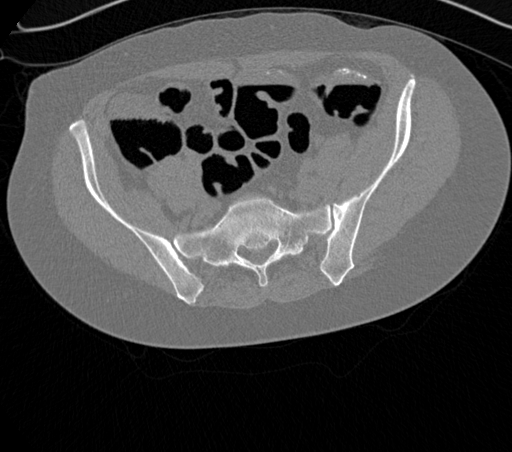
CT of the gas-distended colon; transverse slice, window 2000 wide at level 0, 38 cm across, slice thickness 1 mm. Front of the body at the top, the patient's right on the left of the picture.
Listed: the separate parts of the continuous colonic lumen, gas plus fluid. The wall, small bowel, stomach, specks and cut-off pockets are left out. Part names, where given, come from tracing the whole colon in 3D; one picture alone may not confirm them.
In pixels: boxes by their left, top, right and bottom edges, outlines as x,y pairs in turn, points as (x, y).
The fluid lies against the front wall of the bowel, so the patient is prone (face down).
Height: about 6 cm below the iliac crests. 7 separate pieces of colon lumen.
Cecum, on the patient's right, at (l=109, t=94, r=180, b=167): 3.4 cm wide, about 35% fluid, not tagged, about 30 HU, up to 21 mm deep, fluid at (l=109, t=94, r=161, b=121). Sigmoid colon, near the midline, at outline (214,154,223,158,226,164,235,168,239,166,236,157,240,155,245,156,252,170,251,176,243,181,240,186,229,192,224,192,222,189,223,185,215,180,211,183,215,194,209,193,204,187,202,163): 1.8 cm wide, gas only. Sigmoid colon, near the midline, at (l=235, t=68, r=292, b=138): 2.4 cm wide, 30% of it is fluid, untagged (40 HU), up to 15 mm deep, fluid at (l=236, t=68, r=291, b=87). Sigmoid colon, near the midline, at (l=252, t=153, r=268, b=166): 0.6 cm wide, no fluid. Sigmoid colon, near the midline, at (l=256, t=141, r=279, b=157): 1.0 cm wide, gas only. Sigmoid colon, on the patient's left, at (l=313, t=68, r=379, b=117): 2.9 cm wide, fluid fills about 40%, fluid at (l=313, t=68, r=376, b=95). Sigmoid colon, on the patient's left, at (l=354, t=113, r=369, b=124): 0.8 cm wide, no fluid.
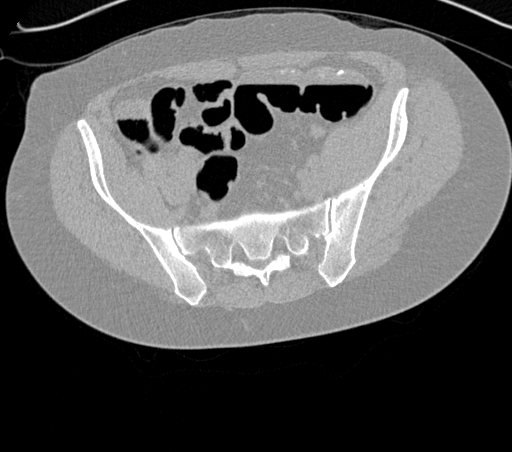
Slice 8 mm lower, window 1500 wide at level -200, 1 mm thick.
Colon lumen: 3 pieces.
Cecum, on the patient's right, at (l=117, t=101, r=148, b=142): 1.8 cm wide, 45% of it is fluid, not tagged, about 30 HU, up to 15 mm deep, fluid at (l=117, t=101, r=141, b=120). Sigmoid colon, on the patient's right, at (l=197, t=156, r=236, b=199): 2.1 cm wide, gas only. Sigmoid colon, on the patient's left, at outline (257,66,299,71,300,96,306,88,305,72,310,69,327,66,355,70,365,77,363,87,370,86,371,94,355,113,347,116,342,110,341,117,334,121,322,115,318,102,314,112,298,106,285,111,258,91,255,96,272,122,267,130,253,133,235,116,234,95,240,82): 3.1 cm wide, about 30% fluid, not tagged, about 50 HU, up to 16 mm deep, fluid at (l=240, t=66, r=300, b=86) and (l=305, t=66, r=365, b=86).
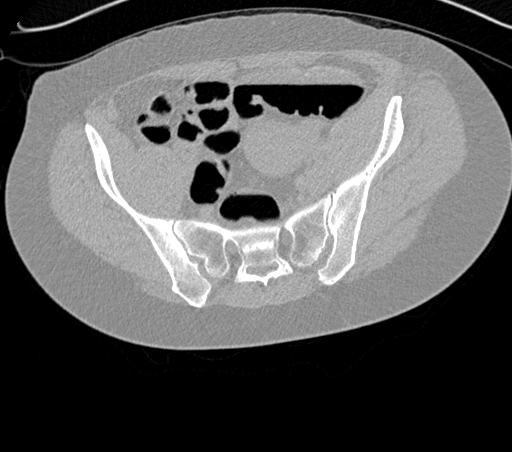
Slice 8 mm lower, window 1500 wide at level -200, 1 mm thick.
The open lumen of the colon shows in 3 places.
Sigmoid colon, on the patient's right, at (l=191, t=162, r=224, b=202): 1.9 cm wide, no fluid. Sigmoid colon, near the midline, at (l=220, t=196, r=278, b=219): 1.6 cm wide, filled with gas. Sigmoid colon, on the patient's left, at (l=234, t=63, r=362, b=117): 3.4 cm wide, fluid fills about 40%, not tagged, about 50 HU, up to 19 mm deep, fluid at (l=239, t=63, r=362, b=87).